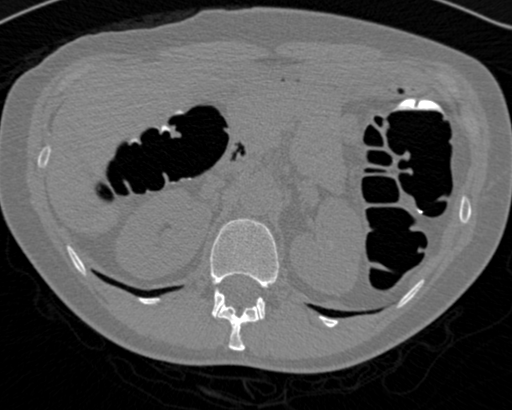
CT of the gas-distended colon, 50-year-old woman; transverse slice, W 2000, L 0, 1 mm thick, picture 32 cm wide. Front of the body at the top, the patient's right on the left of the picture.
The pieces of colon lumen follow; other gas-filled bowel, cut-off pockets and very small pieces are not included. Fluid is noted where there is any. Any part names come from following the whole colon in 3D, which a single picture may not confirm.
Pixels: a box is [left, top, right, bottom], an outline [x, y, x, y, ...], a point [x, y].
Position: prone, as the fluid layers on the front side.
Height: about 13 cm above the top of the iliac crests. 6 separate pieces of colon lumen.
1. Transverse colon running into the right colic (hepatic) flexure, on the patient's right: outline [198, 106, 214, 108, 226, 125, 222, 127, 227, 135, 225, 148, 212, 165, 176, 180, 170, 180, 162, 171, 162, 186, 143, 192, 135, 192, 123, 178, 127, 193, 116, 192, 108, 177, 108, 167, 120, 146, 131, 146, 133, 139, 140, 146, 141, 136, 147, 130, 156, 129, 162, 135, 158, 127, 164, 125, 171, 139, 180, 138, 182, 133, 174, 123, 169, 123, 170, 119]; 2.8 cm wide; gas, with bright residue at its wall.
2. Descending colon near the splenic flexure, on the patient's left: [362, 176, 398, 202]; 1.6 cm wide.
3. Splenic flexure, on the patient's left: [364, 125, 382, 145]; 1.0 cm wide.
4. Descending colon near the splenic flexure, on the patient's left: [366, 208, 426, 288]; 2.8 cm wide.
5. Splenic flexure, on the patient's left: [368, 151, 391, 164]; 0.8 cm wide.
6. Splenic flexure running into the transverse colon, on the patient's left: [387, 99, 451, 216]; 3.2 cm wide; 10% of it is fluid, tagged bright, near 1050 HU, up to 10 mm deep, fluid at [393, 99, 441, 114].
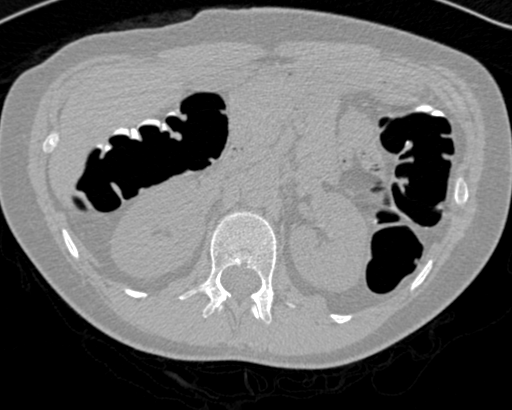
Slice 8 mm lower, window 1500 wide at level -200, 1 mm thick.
4 separate pieces of colon lumen.
1. Transverse colon running into the right colic (hepatic) flexure, on the patient's right: outline [197, 89, 217, 90, 224, 104, 218, 110, 226, 117, 227, 134, 219, 155, 208, 157, 210, 163, 203, 168, 187, 168, 157, 183, 141, 186, 128, 198, 110, 181, 120, 203, 112, 210, 97, 209, 87, 194, 77, 188, 90, 154, 98, 149, 98, 158, 103, 159, 108, 152, 106, 146, 110, 151, 113, 148, 109, 140, 112, 133, 120, 128, 135, 128, 141, 142, 138, 125, 147, 119, 163, 123, 169, 138, 180, 141, 182, 134, 173, 130, 166, 119, 176, 117, 185, 122, 188, 116, 181, 111, 181, 104]; 3.1 cm wide; 5% of it is fluid, tagged (610 HU), up to 8 mm deep, fluid at [138, 119, 165, 132] and [112, 128, 139, 140].
2. Descending colon, on the patient's left: [367, 227, 422, 292]; 2.8 cm wide.
3. Descending colon near the splenic flexure, on the patient's left: [377, 212, 398, 222]; 0.6 cm wide.
4. Splenic flexure running into the transverse colon, on the patient's left: outline [422, 105, 443, 113, 450, 131, 439, 136, 450, 139, 453, 148, 452, 153, 440, 154, 450, 165, 444, 198, 433, 206, 440, 216, 432, 225, 416, 222, 397, 206, 393, 195, 394, 184, 405, 195, 409, 178, 397, 176, 395, 171, 401, 164, 414, 162, 413, 155, 400, 158, 413, 147, 413, 141, 406, 139, 399, 151, 392, 152, 381, 140, 381, 134, 395, 119, 388, 116, 381, 126, 380, 120, 386, 114, 395, 113, 403, 118]; 2.4 cm wide; about 5% fluid, tagged (660 HU), up to 8 mm deep, fluid at [413, 105, 444, 117].
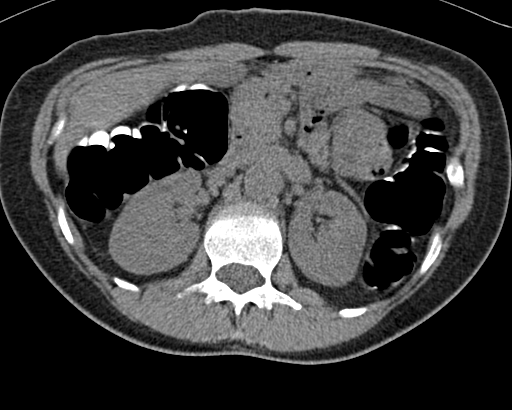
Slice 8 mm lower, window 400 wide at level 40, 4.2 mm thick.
5 separate pieces of colon lumen.
1. Transverse colon running into the right colic (hepatic) flexure, on the patient's right: outline [196, 84, 225, 100, 220, 157, 206, 158, 190, 147, 188, 153, 202, 164, 195, 167, 176, 151, 175, 169, 157, 177, 147, 169, 145, 183, 122, 191, 114, 205, 87, 189, 102, 213, 79, 215, 67, 197, 76, 145, 104, 132, 108, 154, 110, 142, 113, 150, 117, 145, 114, 129, 136, 129, 143, 140, 142, 128, 152, 127, 187, 147, 176, 134, 186, 136, 188, 127, 178, 120, 168, 124, 169, 99, 175, 89]; 2.9 cm wide; 10% of it is fluid, contrast-tagged, about 590 HU, up to 11 mm deep, fluid at [173, 84, 215, 93], [111, 127, 140, 139] and [76, 132, 107, 149].
2. Splenic flexure running into the transverse colon, on the patient's left: outline [421, 150, 443, 157, 440, 170, 431, 166, 425, 168, 442, 183, 443, 192, 439, 204, 425, 214, 431, 224, 424, 232, 418, 233, 396, 221, 374, 217, 367, 207, 366, 198, 370, 188, 382, 181, 390, 183, 395, 190, 397, 175, 409, 168, 411, 160]; 2.7 cm wide; gas, with bright residue at its wall.
3. Descending colon, on the patient's left: outline [376, 251, 388, 257, 409, 258, 411, 267, 408, 270, 407, 266, 404, 264, 401, 268, 399, 277, 394, 279, 387, 274, 376, 262, 373, 255]; 1.2 cm wide.
4. Descending colon, on the patient's left: [389, 232, 407, 245]; 0.7 cm wide.
5. Splenic flexure, on the patient's left: [420, 136, 444, 147]; 0.6 cm wide.